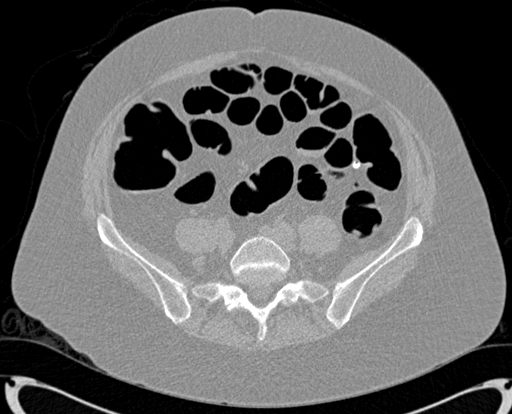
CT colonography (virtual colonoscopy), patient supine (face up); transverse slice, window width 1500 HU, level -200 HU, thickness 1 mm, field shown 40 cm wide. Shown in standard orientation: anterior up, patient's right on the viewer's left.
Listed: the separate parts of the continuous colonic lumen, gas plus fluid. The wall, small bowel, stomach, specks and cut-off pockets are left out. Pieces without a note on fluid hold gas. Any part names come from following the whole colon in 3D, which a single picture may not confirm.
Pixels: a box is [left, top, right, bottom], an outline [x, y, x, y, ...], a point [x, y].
Height: about 2 cm below the top of the iliac crests. The open lumen of the colon shows in 4 places.
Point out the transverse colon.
On the patient's left, outline [368, 114, 377, 119, 386, 131, 391, 142, 388, 149, 399, 164, 400, 177, 393, 189, 383, 187, 371, 180, 367, 173, 373, 163, 363, 162, 357, 156, 358, 147, 353, 137, 355, 121], 2.5 cm wide.
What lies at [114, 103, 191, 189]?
Cecum near the ascending colon, 3.7 cm wide.
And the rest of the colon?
Sigmoid colon, near the midline, outline [277, 157, 286, 158, 291, 164, 292, 181, 289, 189, 260, 212, 237, 213, 231, 205, 231, 196, 236, 187, 244, 182, 252, 191, 256, 191, 257, 186, 250, 177, 253, 174, 258, 176, 261, 168], 2.6 cm wide.
Sigmoid-descending junction, on the patient's left, [343, 191, 380, 235], 1.8 cm wide.
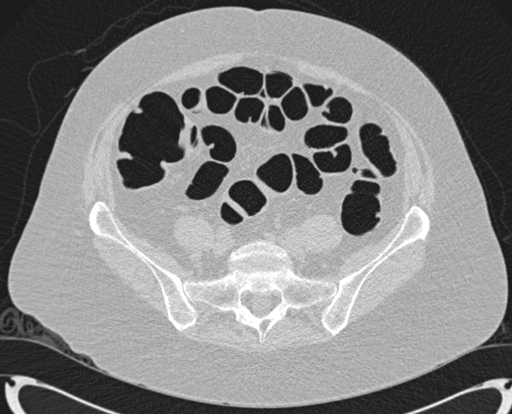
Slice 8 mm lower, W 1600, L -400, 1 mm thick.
The open lumen of the colon shows in 6 places.
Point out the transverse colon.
On the patient's left, outline [366, 124, 377, 126, 380, 129, 378, 134, 384, 136, 387, 140, 388, 152, 395, 162, 394, 171, 389, 175, 383, 174, 363, 150, 360, 129], 1.9 cm wide.
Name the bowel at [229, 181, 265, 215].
Sigmoid colon, 1.9 cm wide.
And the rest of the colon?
Cecum near the ascending colon, on the patient's right, [117, 92, 183, 187], 4.0 cm wide.
Sigmoid colon, near the midline, outline [224, 203, 241, 217, 240, 221, 235, 223, 228, 222, 222, 217, 221, 210], 1.1 cm wide.
Sigmoid colon, near the midline, [257, 154, 291, 191], 2.3 cm wide.
Sigmoid-descending junction, on the patient's left, [342, 181, 379, 234], 2.6 cm wide.
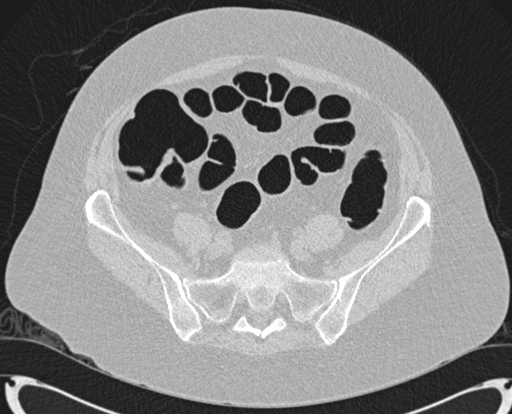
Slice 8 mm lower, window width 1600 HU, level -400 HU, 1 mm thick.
The open lumen of the colon shows in 4 places.
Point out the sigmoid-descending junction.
On the patient's left, outline [369, 151, 377, 151, 379, 154, 377, 159, 386, 173, 382, 185, 383, 196, 380, 207, 376, 209, 375, 217, 365, 225, 355, 228, 349, 223, 353, 221, 352, 218, 342, 214, 341, 203, 347, 188, 353, 182, 355, 168, 362, 159, 368, 157, 366, 154], 2.8 cm wide.
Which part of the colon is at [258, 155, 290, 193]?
Sigmoid colon, 2.3 cm wide.
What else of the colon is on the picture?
Cecum near the ascending colon, on the patient's right, outline [154, 90, 172, 93, 184, 113, 203, 128, 207, 142, 203, 151, 189, 161, 183, 160, 174, 147, 168, 147, 152, 175, 138, 180, 128, 172, 143, 176, 145, 170, 139, 164, 122, 162, 119, 139, 125, 123, 135, 117, 139, 101], 4.0 cm wide.
Sigmoid colon, near the midline, [217, 182, 259, 227], 2.6 cm wide.